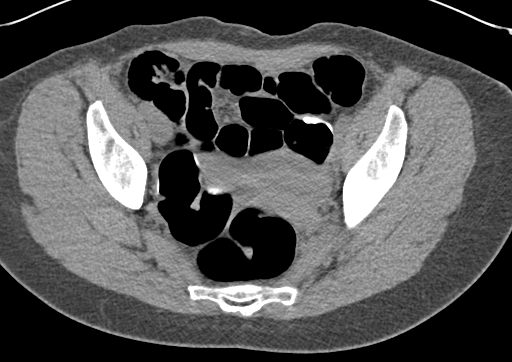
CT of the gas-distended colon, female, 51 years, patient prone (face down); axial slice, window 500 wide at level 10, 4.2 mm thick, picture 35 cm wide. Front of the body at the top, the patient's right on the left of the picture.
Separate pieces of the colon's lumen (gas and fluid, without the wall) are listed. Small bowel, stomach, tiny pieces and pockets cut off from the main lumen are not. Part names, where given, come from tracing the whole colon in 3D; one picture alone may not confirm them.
In pixels: boxes by their left, top, right and bottom edges, outlines as x,y pairs in turn, points as (x, y).
Height: about 11 cm below the top of the iliac crests. The open lumen of the colon shows in 4 places.
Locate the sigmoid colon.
On the patient's right, outline (181,152,191,156,198,184,188,204,189,209,199,212,205,193,215,198,227,196,230,202,219,231,194,243,177,238,159,208,161,202,170,198,160,191,161,165,168,156), 2.5 cm wide, gas-filled; some tagged residue lies along the wall; sigmoid colon near the rectum, near the midline, outline (249,211,261,221,276,219,289,225,294,235,290,261,269,276,232,279,212,276,201,266,200,256,217,242,230,243,249,264,253,262,253,245,241,241,231,227,241,213), 2.8 cm wide, gas only; on the patient's left, outline (295,121,300,121,307,126,323,125,329,131,331,141,329,143,325,141,322,143,325,155,320,162,296,150,294,148,298,145,298,140,295,137,287,141,285,139,286,130), 1.8 cm wide, gas, with bright residue at its wall; on the patient's left, (l=314, t=56, r=363, b=104), 2.4 cm wide, filled with gas.